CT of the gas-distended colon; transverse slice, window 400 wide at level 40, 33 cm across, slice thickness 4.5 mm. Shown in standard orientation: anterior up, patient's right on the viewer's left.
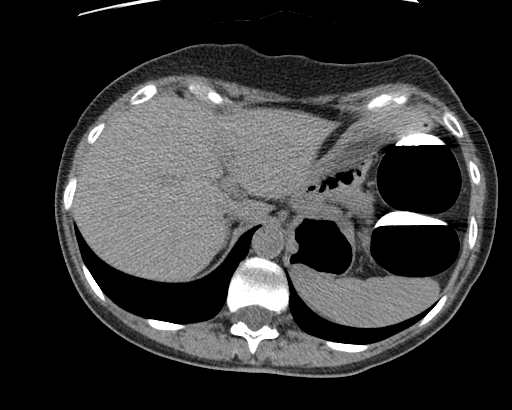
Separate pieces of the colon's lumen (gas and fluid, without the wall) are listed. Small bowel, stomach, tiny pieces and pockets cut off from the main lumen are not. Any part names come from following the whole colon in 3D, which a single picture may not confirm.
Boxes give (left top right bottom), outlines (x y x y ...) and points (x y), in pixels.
Position: prone, as the fluid layers on the anterior side.
Height: about 14 cm above the top of the iliac crests. 2 separate pieces of colon lumen.
1. Loop of colon, on the patient's left: (372 212 457 274); 3.9 cm wide; about 20% fluid, tagged (940 HU), up to 11 mm deep, fluid at (376 212 446 228).
2. Loop of colon, on the patient's left: (378 135 459 211); 4.7 cm wide; 10% of it is fluid, contrast-tagged, about 2080 HU, up to 10 mm deep, fluid at (395 135 443 149).